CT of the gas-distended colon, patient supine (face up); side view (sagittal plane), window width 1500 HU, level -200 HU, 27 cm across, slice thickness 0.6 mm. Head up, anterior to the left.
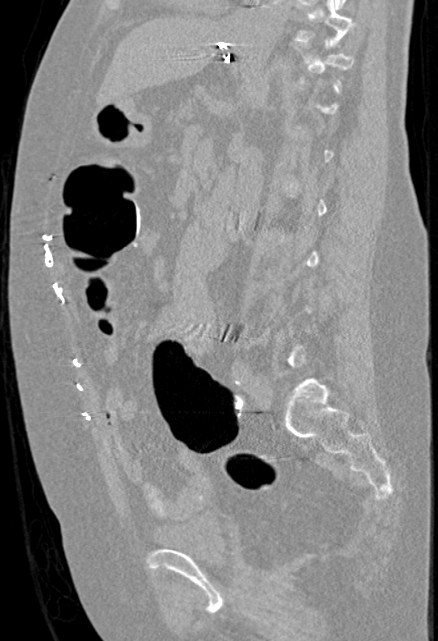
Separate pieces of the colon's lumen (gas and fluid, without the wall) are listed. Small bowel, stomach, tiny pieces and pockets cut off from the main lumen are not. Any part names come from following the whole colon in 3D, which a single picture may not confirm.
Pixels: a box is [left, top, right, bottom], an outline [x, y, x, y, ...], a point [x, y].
The plane lies 2 cm left of the midline. Colon lumen: 3 pieces.
1. Colonic loop: [63, 165, 140, 270]; 4.0 cm wide; a little fluid, contrast-tagged, about 730 HU, up to 4 mm deep, fluid at [135, 207, 140, 232].
2. Colonic loop: outline [169, 340, 181, 345, 195, 367, 243, 399, 241, 410, 233, 412, 235, 437, 212, 451, 189, 448, 175, 437, 162, 414, 155, 393, 153, 362, 158, 345]; 4.2 cm wide; a little fluid, tagged (530 HU), up to 8 mm deep, fluid at [232, 394, 243, 411].
3. Colonic loop: [227, 454, 274, 488]; 1.9 cm wide; no fluid.